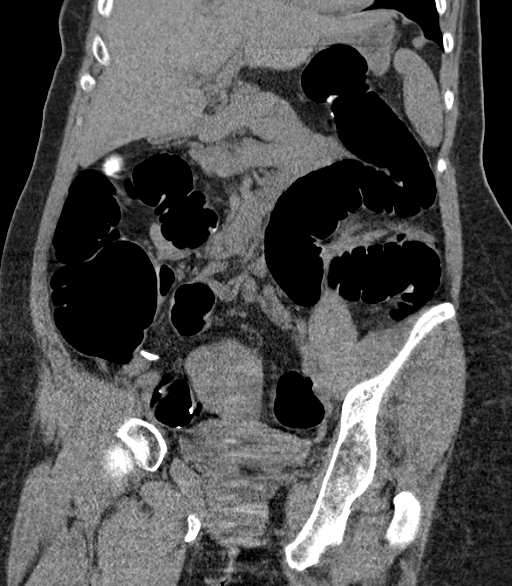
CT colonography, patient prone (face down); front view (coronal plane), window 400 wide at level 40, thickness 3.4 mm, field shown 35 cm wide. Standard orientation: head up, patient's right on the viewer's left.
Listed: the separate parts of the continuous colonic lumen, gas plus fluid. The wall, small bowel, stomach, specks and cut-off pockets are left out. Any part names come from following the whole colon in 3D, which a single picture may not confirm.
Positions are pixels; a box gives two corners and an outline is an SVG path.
9 separate pieces of colon lumen.
1. Colonic loop, on the patient's right: x1=53 y1=242 x2=155 y2=360; 5.8 cm wide; filled with gas.
2. Colonic loop, on the patient's right: x1=54 y1=171 x2=118 y2=260; 3.0 cm wide; no fluid.
3. Colonic loop, on the patient's right: outline M163 154L179 158L188 167L190 188L184 198L198 193L203 202L200 210L214 215V221L206 226L204 238L196 245L178 246L163 233L166 222L161 220V216L166 215L171 206L168 204L157 211L168 197L166 191L158 195L153 205L146 203L138 190L134 178L136 168Z; 2.8 cm wide; gas only.
4. Colonic loop, on the patient's right: x1=157 y1=382 x2=190 y2=425; 1.9 cm wide; gas only.
5. Colonic loop, on the patient's right: x1=173 y1=284 x2=212 y2=334; 2.0 cm wide; filled with gas.
6. Colonic loop, on the patient's left: outline M362 87L365 89L348 103L372 94L390 110L423 154L433 181V198L429 205L419 203L413 213L396 211L394 203L390 210L384 205L376 210L365 203L363 188L357 184L360 203L351 211L346 207L345 215L336 218L330 233H305L319 249L316 257L321 262V276L314 300L301 302L283 288L267 261V232L282 195L297 180L347 160L382 174L397 189L405 190L404 179L392 172L394 162L377 164L359 155L341 135L336 104Z; 3.8 cm wide; gas only.
7. Colonic loop, near the midline: x1=275 y1=373 x2=322 y2=426; 2.2 cm wide; filled with gas.
8. Colonic loop, on the patient's left: outline M340 46L356 51L365 64V70L354 77L347 86L327 94L323 100H316L308 95L303 87L304 71L323 51Z; 2.8 cm wide; gas only.
9. Colonic loop, on the patient's left: x1=330 y1=242 x2=438 y2=303; 3.0 cm wide; gas-filled, no fluid.